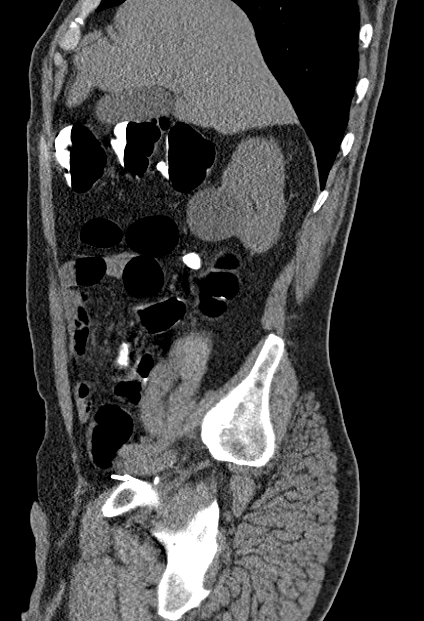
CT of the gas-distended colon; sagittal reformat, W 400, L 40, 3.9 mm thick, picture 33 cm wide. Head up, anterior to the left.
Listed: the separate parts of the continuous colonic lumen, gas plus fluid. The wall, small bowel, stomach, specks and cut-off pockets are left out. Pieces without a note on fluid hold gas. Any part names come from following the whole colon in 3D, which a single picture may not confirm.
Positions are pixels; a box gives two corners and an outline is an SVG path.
Patient prone (lying on the front): fluid settles along the anterior wall.
The plane lies 9 cm right of the midline. Colon lumen: 6 pieces.
1. Transverse colon: outline M69 126H79L87 131L94 140L95 148L102 151L105 157L103 164L97 162L94 164V170L99 175L86 189L80 191L68 183L65 167L56 155V138L64 128Z; 3.1 cm wide; 35% of it is fluid, tagged (800 HU), up to 16 mm deep, fluid at x1=55 y1=126 x2=74 y2=184.
2. Hepatic flexure: outline M125 122L139 125L148 123L159 133L157 137L153 134L149 135L150 153L141 152L138 154L146 159L145 168L140 173L122 165L113 147L116 139L115 128L118 124Z; 2.5 cm wide; 30% of it is fluid, tagged (840 HU), up to 12 mm deep, fluid at x1=113 y1=122 x2=128 y2=165.
3. Ascending colon: outline M189 133L198 134L204 141L210 142L213 158L210 165L204 167L203 176L194 186L180 190L175 187L176 184L189 183L201 175L188 171L182 176L167 178L157 168V165L160 162H168L172 144L181 136Z; 2.9 cm wide; about 10% fluid, tagged bright, near 940 HU, up to 11 mm deep, fluid at x1=157 y1=162 x2=170 y2=177.
4. Ascending colon: x1=169 y1=125 x2=188 y2=141; 0.6 cm wide.
5. Cecum-ascending junction: x1=204 y1=274 x2=235 y2=296; 1.7 cm wide.
6. Cecum-ascending junction: x1=204 y1=299 x2=222 y2=313; 1.0 cm wide.